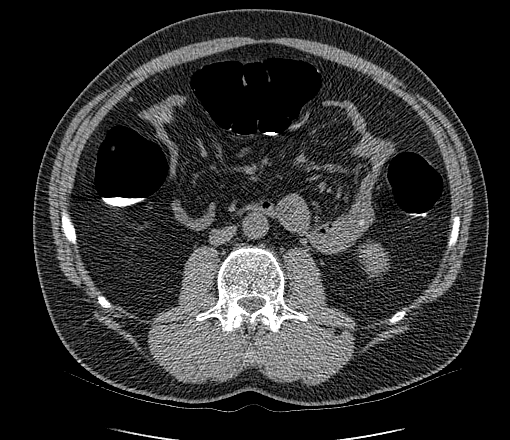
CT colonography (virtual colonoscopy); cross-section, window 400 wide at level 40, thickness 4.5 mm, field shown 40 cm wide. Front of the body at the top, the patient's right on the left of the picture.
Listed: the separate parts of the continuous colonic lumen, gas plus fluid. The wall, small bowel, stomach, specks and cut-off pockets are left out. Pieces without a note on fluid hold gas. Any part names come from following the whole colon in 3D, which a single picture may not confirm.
In pixels: boxes by their left, top, right and bottom edges, outlines as x,y pairs in turn, points as (x, y).
Position: supine (lying on the back), as the fluid layers on the posterior side.
Height: about 6 cm above the top of the iliac crests. The open lumen of the colon shows in 3 places.
1. Ascending colon, on the patient's right: (l=96, t=128, r=166, b=204); 4.3 cm wide; about 5% fluid, tagged (1200 HU), up to 7 mm deep, fluid at (l=103, t=196, r=142, b=204).
2. Transverse colon, across the midline: (l=193, t=59, r=318, b=133); 3.3 cm wide; gas, with bright residue at its wall.
3. Descending colon, on the patient's left: (l=389, t=153, r=441, b=212); 3.0 cm wide.